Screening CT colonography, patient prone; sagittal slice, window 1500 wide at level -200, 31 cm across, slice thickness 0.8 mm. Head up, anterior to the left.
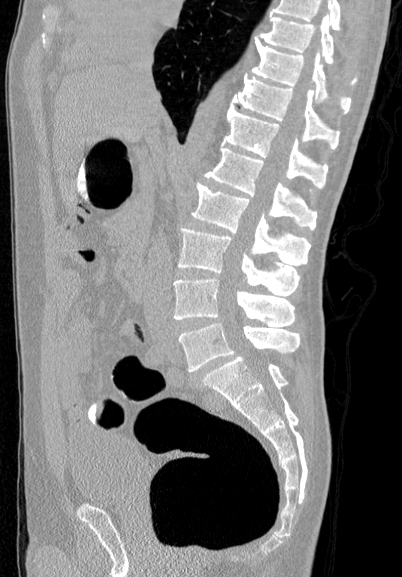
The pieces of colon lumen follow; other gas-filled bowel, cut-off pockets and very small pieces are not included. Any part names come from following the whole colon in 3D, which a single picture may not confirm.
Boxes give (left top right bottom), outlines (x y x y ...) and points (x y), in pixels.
The plane lies in the midline. 4 separate pieces of colon lumen.
1. Transverse colon: (86 139 131 208); 3.4 cm wide; gas, with bright residue at its wall.
2. Sigmoid colon: (99 400 123 427); 1.6 cm wide; gas-filled, no fluid.
3. Sigmoid colon: outline (131 356 136 357 144 368 158 372 164 381 164 386 158 392 145 399 132 399 114 381 113 371 117 364 124 358); 2.5 cm wide; filled with gas.
4. Rectum near the sigmoid colon: (134 399 278 549); 7.2 cm wide; gas-filled, no fluid.